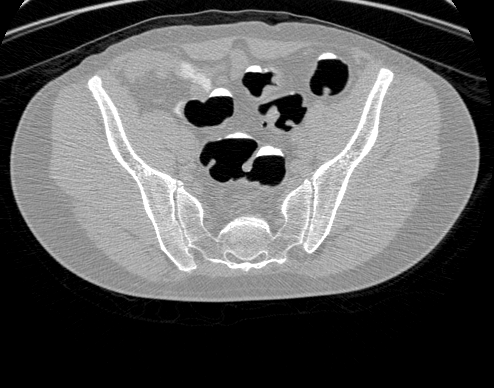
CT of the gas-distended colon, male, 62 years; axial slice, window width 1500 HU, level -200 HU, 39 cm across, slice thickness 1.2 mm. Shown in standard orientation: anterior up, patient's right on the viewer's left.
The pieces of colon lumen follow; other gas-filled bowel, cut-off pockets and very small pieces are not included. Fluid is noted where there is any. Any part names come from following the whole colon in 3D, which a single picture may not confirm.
Pixels: a box is [left, top, right, bottom], an outline [x, y, x, y, ...], a point [x, y].
The fluid lies against the front wall of the bowel, so the patient is prone.
The slice lies about 8 cm below the iliac crests. 5 separate pieces of colon lumen.
Colon, on the patient's right, at [185, 89, 232, 126]: 2.0 cm wide, 10% of it is fluid, tagged bright, near 1080 HU, up to 8 mm deep, fluid at [209, 89, 230, 98]. Colon, near the midline, at outline [235, 133, 245, 134, 256, 143, 250, 156, 240, 166, 245, 173, 253, 168, 260, 149, 271, 147, 281, 152, 284, 173, 278, 183, 262, 183, 257, 179, 251, 180, 245, 174, 235, 178, 231, 176, 225, 181, 211, 175, 210, 169, 216, 164, 216, 160, 211, 157, 205, 165, 200, 158, 204, 148, 217, 138]: 2.6 cm wide, about 10% fluid, contrast-tagged, about 1160 HU, up to 9 mm deep, fluid at [222, 133, 250, 139] and [258, 147, 282, 157]. Colon, near the midline, at [243, 73, 271, 95]: 1.4 cm wide, gas, with bright residue at its wall. Colon, on the patient's left, at outline [296, 94, 301, 97, 300, 106, 305, 108, 305, 111, 297, 123, 289, 118, 284, 121, 283, 123, 285, 126, 291, 127, 288, 130, 278, 127, 275, 124, 281, 113, 274, 103, 271, 104, 264, 113, 259, 110, 261, 105]: 1.7 cm wide. Colon, on the patient's left, at [310, 54, 347, 94]: 2.2 cm wide, 10% of it is fluid, contrast-tagged, about 1050 HU, up to 5 mm deep, fluid at [319, 54, 337, 60].